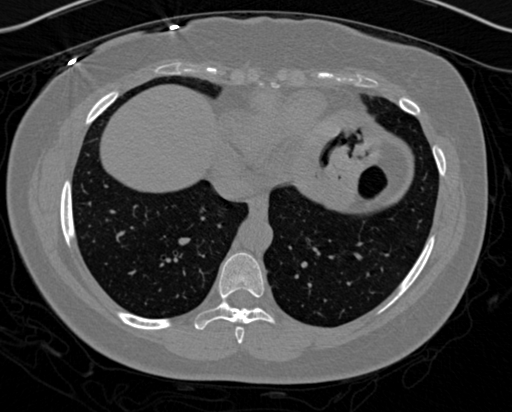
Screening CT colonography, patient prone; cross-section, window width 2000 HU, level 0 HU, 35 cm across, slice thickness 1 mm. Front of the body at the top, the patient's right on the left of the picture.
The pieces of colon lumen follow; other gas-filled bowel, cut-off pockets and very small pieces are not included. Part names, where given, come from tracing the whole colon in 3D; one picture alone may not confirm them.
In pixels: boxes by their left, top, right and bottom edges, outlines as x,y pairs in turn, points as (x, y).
The slice lies about 24 cm above the top of the iliac crests. Colon lumen: one piece.
1. Colonic loop, on the patient's left: (l=359, t=167, r=386, b=197); 1.7 cm wide; gas-filled, no fluid.